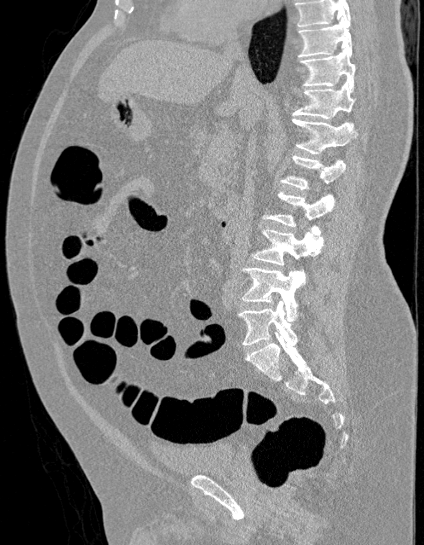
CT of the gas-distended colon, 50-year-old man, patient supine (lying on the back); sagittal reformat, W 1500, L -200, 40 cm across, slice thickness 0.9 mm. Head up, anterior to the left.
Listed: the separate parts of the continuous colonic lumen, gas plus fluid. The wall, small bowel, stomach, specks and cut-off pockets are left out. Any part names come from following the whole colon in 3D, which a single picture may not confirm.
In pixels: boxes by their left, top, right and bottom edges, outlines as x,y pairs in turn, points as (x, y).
The plane lies 2 cm right of the midline. Colon lumen: 7 pieces.
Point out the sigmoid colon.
(l=74, t=340, r=115, b=383), 3.4 cm wide, filled with gas; (l=123, t=386, r=138, b=406), 1.1 cm wide, no fluid; outline (143,391,151,393,154,397,157,398,157,401,146,424,143,424,138,421,132,413,132,410), 1.7 cm wide, gas-filled, no fluid; (l=151, t=389, r=242, b=443), 4.1 cm wide, no fluid.
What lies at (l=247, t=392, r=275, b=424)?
Rectosigmoid region, 2.2 cm wide, gas only.
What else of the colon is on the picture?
Transverse colon, (l=51, t=147, r=101, b=203), 4.2 cm wide, gas-filled, no fluid.
Rectum, (l=252, t=417, r=324, b=486), 4.5 cm wide, gas only.